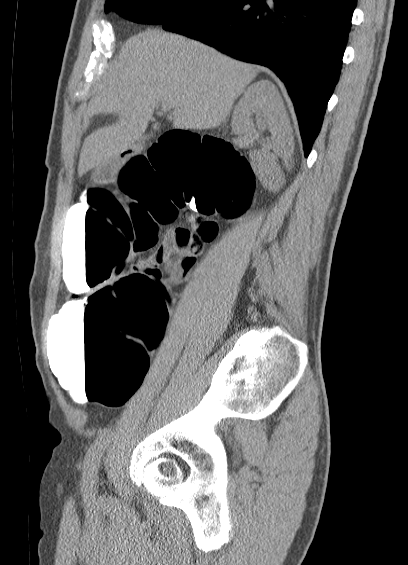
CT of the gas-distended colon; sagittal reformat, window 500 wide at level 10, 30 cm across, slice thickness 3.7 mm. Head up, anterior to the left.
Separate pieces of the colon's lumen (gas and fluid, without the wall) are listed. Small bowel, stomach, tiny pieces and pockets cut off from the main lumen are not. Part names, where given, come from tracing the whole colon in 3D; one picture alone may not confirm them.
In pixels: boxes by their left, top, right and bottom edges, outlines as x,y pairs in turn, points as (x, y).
The fluid lies against the front wall of the bowel, so the patient is prone (face down).
The plane lies 5 cm right of the midline. 3 separate pieces of colon lumen.
1. Stretch from the ascending colon to the cecum: (l=51, t=274, r=167, b=404); 5.5 cm wide; about 30% fluid, contrast-tagged, about 1100 HU, up to 29 mm deep, fluid at (l=51, t=298, r=89, b=400).
2. Transverse colon: (l=62, t=190, r=131, b=286); 4.1 cm wide; 40% of it is fluid, tagged bright, near 1100 HU, up to 21 mm deep, fluid at (l=62, t=195, r=89, b=286).
3. Transverse colon running into the hepatic flexure: outline (173,130,197,135,200,146,205,136,229,143,238,153,236,162,243,157,248,164,253,189,248,205,231,217,224,213,235,203,234,197,224,208,218,210,214,206,207,214,197,208,193,193,186,200,184,190,180,192,181,206,168,197,176,209,168,221,157,220,146,207,144,210,156,227,145,241,138,237,132,216,134,205,141,204,122,189,120,177,122,170,137,157,144,157,156,173,148,152); 4.1 cm wide; gas-filled; some tagged residue lies along the wall.